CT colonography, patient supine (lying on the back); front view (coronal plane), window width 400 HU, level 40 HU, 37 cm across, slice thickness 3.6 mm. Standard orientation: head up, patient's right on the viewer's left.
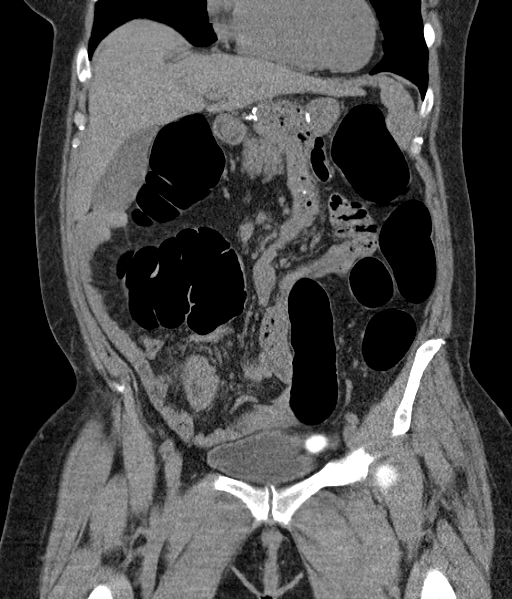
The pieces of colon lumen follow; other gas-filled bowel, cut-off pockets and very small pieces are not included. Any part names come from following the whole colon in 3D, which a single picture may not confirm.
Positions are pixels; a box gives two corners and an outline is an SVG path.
The open lumen of the colon shows in 8 places.
Cecum near the ascending colon, on the patient's right, at x1=127 y1=229 x2=244 y2=332: 3.5 cm wide, gas-filled, no fluid. Ascending colon, on the patient's right, at outline M144 187H148L151 189L164 202L172 207L175 210V213L169 217L160 219L146 213L140 206L138 201L139 195Z: 1.5 cm wide, no fluid. Hepatic flexure running into the ascending colon, on the patient's right, at x1=147 y1=125 x2=223 y2=207: 4.2 cm wide, no fluid. Sigmoid colon, on the patient's left, at x1=289 y1=280 x2=335 y2=421: 3.1 cm wide, gas only. Descending colon running into the splenic flexure, on the patient's left, at x1=332 y1=105 x2=407 y2=199: 4.2 cm wide, gas only. Sigmoid colon, on the patient's left, at x1=351 y1=258 x2=391 y2=305: 2.7 cm wide, filled with gas. Junction of the sigmoid and descending colon, on the patient's left, at x1=364 y1=310 x2=414 y2=368: 3.3 cm wide, gas-filled, no fluid. Descending colon, on the patient's left, at x1=380 y1=202 x2=434 y2=300: 3.1 cm wide, gas only.